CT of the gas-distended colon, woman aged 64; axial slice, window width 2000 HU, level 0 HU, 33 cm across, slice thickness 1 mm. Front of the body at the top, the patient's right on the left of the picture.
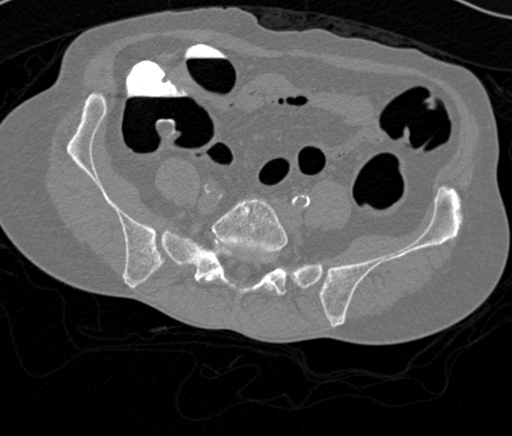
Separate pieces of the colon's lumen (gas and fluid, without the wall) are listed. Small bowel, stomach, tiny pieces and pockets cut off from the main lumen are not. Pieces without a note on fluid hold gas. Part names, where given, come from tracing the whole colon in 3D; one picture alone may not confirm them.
Boxes give (left top right bottom), outlines (x y x y ...) and points (x y), in pixels.
Position: prone (face down), as the fluid layers on the front side.
Height: about 3 cm below the iliac crests. 6 separate pieces of colon lumen.
| Part | Side | Place | Width | Content |
| --- | --- | --- | --- | --- |
| cecum near the ascending colon | on the patient's right | outline (142 61 155 63 162 70 164 80 186 92 206 112 212 124 212 134 206 142 191 147 177 144 175 141 182 132 176 128 176 121 172 117 160 117 154 122 159 138 155 149 140 152 128 146 123 134 128 75) | 2.9 cm | about 30% fluid, tagged bright, near 1690 HU, up to 25 mm deep, fluid at (128 61 188 99) |
| transverse colon | on the patient's right | (186 44 234 92) | 2.4 cm | about 25% fluid, contrast-tagged, about 1080 HU, up to 11 mm deep, fluid at (186 44 226 60) |
| sigmoid colon | near the midline | (259 159 288 184) | 1.3 cm | gas |
| sigmoid colon | on the patient's left | (299 147 324 174) | 1.6 cm | gas |
| junction of the sigmoid and descending colon | on the patient's left | (353 154 402 208) | 2.8 cm | gas |
| transverse colon | on the patient's left | outline (417 87 428 92 428 96 422 100 425 107 435 110 438 103 442 104 449 121 447 139 430 149 425 149 430 137 417 147 412 145 410 129 406 124 402 134 393 138 380 122 383 111 395 98) | 2.0 cm | gas |